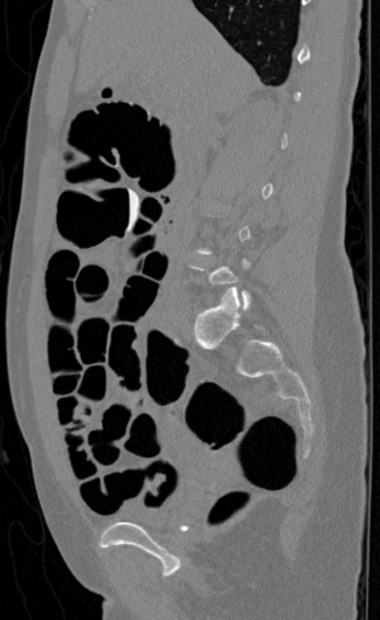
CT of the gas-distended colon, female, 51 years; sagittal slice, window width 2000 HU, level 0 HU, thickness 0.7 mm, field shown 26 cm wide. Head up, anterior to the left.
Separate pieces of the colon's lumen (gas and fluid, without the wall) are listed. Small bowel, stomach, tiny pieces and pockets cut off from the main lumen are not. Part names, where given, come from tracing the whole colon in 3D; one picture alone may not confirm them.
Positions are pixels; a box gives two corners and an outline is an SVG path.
Position: supine (lying on the back), as the fluid layers on the posterior side.
The plane lies 3 cm right of the midline. Colon lumen: 6 pieces.
1. Transverse colon near the hepatic flexure: x1=57 y1=188 x2=138 y2=247; 3.2 cm wide; about 10% fluid, contrast-tagged, about 840 HU, up to 10 mm deep, fluid at x1=125 y1=190 x2=138 y2=231.
2. Hepatic flexure: x1=66 y1=102 x2=173 y2=191; 3.4 cm wide; gas-filled, no fluid.
3. Sigmoid colon: x1=147 y1=331 x2=187 y2=404; 2.7 cm wide; gas only.
4. Sigmoid colon: x1=186 y1=383 x2=242 y2=448; 3.5 cm wide; filled with gas.
5. Rectum: outline M231 492H243L247 495L246 501L243 503L242 506L235 509L229 516H227L223 520L218 522H210L209 516L215 504L220 498L230 494Z; 1.3 cm wide; gas only.
6. Rectosigmoid region: x1=240 y1=416 x2=298 y2=489; 3.7 cm wide; filled with gas.